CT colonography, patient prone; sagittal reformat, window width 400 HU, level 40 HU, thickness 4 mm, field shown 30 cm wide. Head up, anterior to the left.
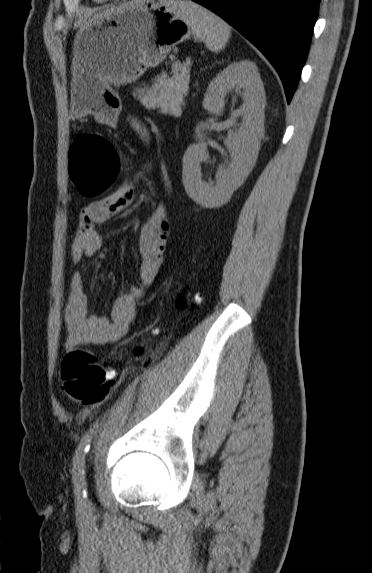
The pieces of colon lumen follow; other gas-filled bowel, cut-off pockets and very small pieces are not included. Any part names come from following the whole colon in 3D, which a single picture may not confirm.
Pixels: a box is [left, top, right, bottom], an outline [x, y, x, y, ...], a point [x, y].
The plane lies 7 cm left of the midline. Colon lumen: 3 pieces.
Sigmoid colon at outline [72, 353, 84, 354, 90, 358, 85, 361, 85, 366, 87, 368, 97, 367, 103, 372, 102, 377, 92, 383, 79, 396, 72, 393, 66, 384, 77, 383, 80, 379, 80, 374, 74, 373, 62, 376, 63, 363, 67, 356]: 1.7 cm wide, gas only. Transverse colon at [69, 136, 118, 188]: 3.8 cm wide, filled with gas. Sigmoid colon at [88, 387, 106, 400]: 0.4 cm wide, no fluid.